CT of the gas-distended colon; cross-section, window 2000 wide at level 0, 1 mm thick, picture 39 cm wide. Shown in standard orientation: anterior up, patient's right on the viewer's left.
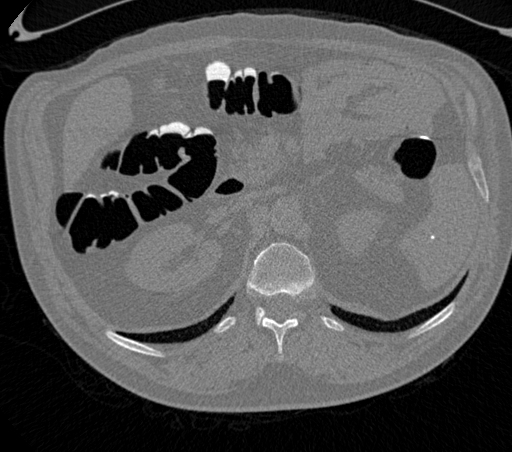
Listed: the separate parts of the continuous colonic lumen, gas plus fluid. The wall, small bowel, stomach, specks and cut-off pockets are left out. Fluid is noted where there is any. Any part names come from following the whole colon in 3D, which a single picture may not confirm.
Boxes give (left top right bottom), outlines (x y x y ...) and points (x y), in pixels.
The fluid lies against the anterior wall of the bowel, so the patient is prone.
The slice lies about 11 cm above the iliac crests. Colon lumen: 8 pieces.
1. Colonic loop, on the patient's right: outline (72 193 80 193 81 196 72 209 66 222 64 225 62 225 57 217 57 202 63 194 64 195); 1.3 cm wide.
2. Colonic loop, on the patient's right: outline (110 191 116 192 125 201 137 226 121 239 111 238 104 247 97 246 96 237 83 252 77 251 73 246 70 228 86 196 98 195 96 201 103 207 104 200 101 196); 2.7 cm wide; about 5% fluid, tagged (560 HU), up to 7 mm deep, fluid at (102 191 119 199) and (89 194 99 199).
3. Colonic loop, on the patient's right: (102 152 119 169); 0.9 cm wide.
4. Colonic loop, on the patient's right: outline (172 122 181 122 192 130 205 128 215 141 213 176 200 195 187 197 190 201 168 181 192 158 182 145 176 151 180 160 171 168 160 164 155 155 155 171 143 172 140 163 135 174 120 172 124 152 135 136 146 132 144 137 148 139 151 131); 2.5 cm wide; fluid fills about 15%, tagged bright, near 760 HU, up to 13 mm deep, fluid at (149 122 211 138).
5. Colonic loop, on the patient's right: outline (155 185 164 188 178 197 181 204 172 210 165 207 164 214 160 212 158 216 150 220 145 220 132 199 132 195 135 192 140 191 151 197 148 187); 1.6 cm wide.
6. Colonic loop, on the patient's right: (207 61 256 113); 2.3 cm wide; about 35% fluid, tagged bright, near 850 HU, up to 17 mm deep, fluid at (207 61 256 82).
7. Colonic loop, near the midline: (258 72 294 116); 2.1 cm wide.
8. Colonic loop, on the patient's left: (395 139 435 178); 2.6 cm wide; gas, with bright residue at its wall.